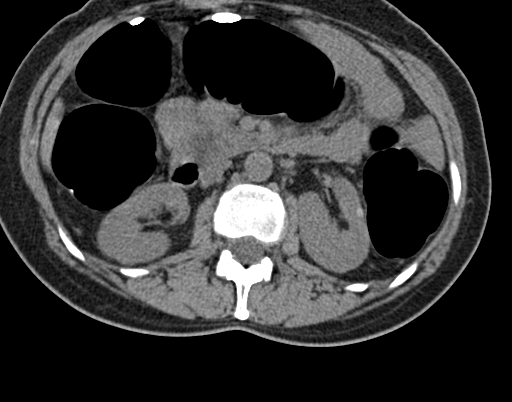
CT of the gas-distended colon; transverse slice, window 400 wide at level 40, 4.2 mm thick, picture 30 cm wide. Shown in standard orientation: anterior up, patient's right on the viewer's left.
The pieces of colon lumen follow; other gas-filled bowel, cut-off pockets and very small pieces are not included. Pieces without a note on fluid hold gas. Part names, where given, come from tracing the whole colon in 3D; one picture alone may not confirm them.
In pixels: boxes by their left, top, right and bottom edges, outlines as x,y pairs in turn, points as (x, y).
Patient prone: fluid settles along the anterior wall.
Level: about 10 cm above the iliac crests. The open lumen of the colon shows in 4 places.
1. Ascending colon, on the patient's right: (l=54, t=106, r=152, b=207); 4.4 cm wide.
2. Transverse colon, on the patient's right: (l=77, t=18, r=167, b=102); 4.3 cm wide; a little fluid, tagged bright, near 1190 HU, up to 5 mm deep, fluid at (l=129, t=18, r=142, b=26).
3. Transverse colon, across the midline: (l=186, t=14, r=332, b=117); 4.6 cm wide; a little fluid, tagged bright, near 2070 HU, up to 6 mm deep, fluid at (l=212, t=14, r=240, b=23).
4. Descending colon, on the patient's left: (l=365, t=150, r=446, b=255); 4.0 cm wide.